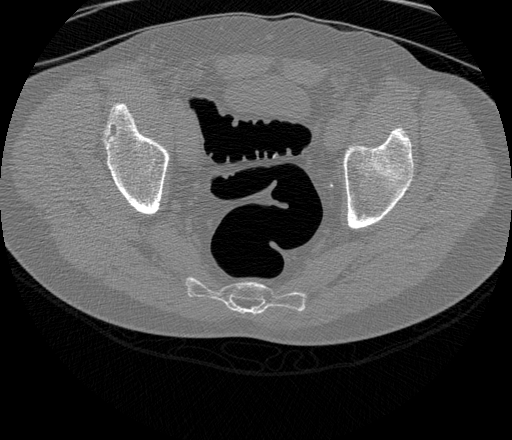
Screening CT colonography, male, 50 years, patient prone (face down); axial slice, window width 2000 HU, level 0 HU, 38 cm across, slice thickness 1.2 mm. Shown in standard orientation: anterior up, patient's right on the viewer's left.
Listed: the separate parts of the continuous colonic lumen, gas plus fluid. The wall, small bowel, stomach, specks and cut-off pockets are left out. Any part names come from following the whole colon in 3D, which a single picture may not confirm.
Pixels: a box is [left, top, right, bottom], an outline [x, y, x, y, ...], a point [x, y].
Level: about 11 cm below the iliac crests. Colon lumen: 2 pieces.
1. Sigmoid colon, across the midline: outline [193, 99, 212, 102, 221, 117, 229, 115, 232, 118, 232, 127, 236, 127, 239, 121, 250, 121, 255, 125, 260, 120, 266, 126, 275, 120, 301, 125, 309, 131, 309, 142, 295, 155, 288, 146, 283, 154, 273, 150, 268, 157, 267, 151, 270, 150, 265, 149, 260, 157, 256, 148, 253, 159, 243, 154, 241, 159, 230, 161, 227, 154, 223, 162, 217, 162, 212, 158, 212, 151, 206, 153, 198, 115, 191, 107, 190, 100]; 2.4 cm wide; gas-filled, no fluid.
2. Sigmoid colon near the rectum, near the midline: [211, 164, 322, 277]; 4.1 cm wide; gas only.